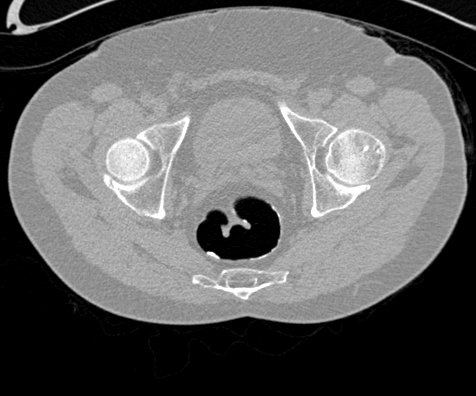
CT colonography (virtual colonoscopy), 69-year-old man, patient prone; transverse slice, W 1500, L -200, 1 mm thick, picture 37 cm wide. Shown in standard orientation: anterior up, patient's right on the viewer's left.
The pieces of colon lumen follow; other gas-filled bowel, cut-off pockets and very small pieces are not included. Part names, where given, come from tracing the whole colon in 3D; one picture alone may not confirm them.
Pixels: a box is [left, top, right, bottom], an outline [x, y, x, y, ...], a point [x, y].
Height: about 12 cm below the top of the iliac crests. One piece of colon lumen.
1. Colon, across the midline: outline [249, 197, 268, 204, 276, 214, 279, 226, 276, 244, 257, 256, 232, 259, 218, 254, 217, 257, 209, 255, 197, 239, 199, 225, 210, 212, 218, 211, 227, 221, 219, 225, 224, 238, 230, 235, 233, 226, 239, 225, 249, 230, 252, 225, 246, 218, 240, 217, 235, 208, 238, 201]; 2.3 cm wide; under 5% fluid, tagged bright, near 880 HU, up to 5 mm deep, fluid at [207, 251, 217, 257].